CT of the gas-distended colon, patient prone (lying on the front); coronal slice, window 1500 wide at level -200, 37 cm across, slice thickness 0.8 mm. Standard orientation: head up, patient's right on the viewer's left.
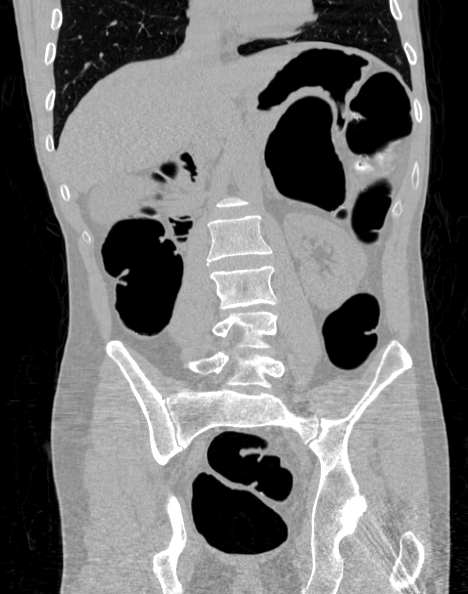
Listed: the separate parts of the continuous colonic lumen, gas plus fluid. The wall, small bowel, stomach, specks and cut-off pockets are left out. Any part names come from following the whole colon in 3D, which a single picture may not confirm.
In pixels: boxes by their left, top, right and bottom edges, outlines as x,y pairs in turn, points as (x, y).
The open lumen of the colon shows in 8 places.
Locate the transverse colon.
On the patient's left, (l=265, t=96, r=344, b=210), 5.2 cm wide, gas only.
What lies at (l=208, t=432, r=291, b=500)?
Sigmoid colon, 2.5 cm wide, gas only.
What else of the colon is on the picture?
Ascending colon, on the patient's right, (l=102, t=219, r=182, b=335), 4.2 cm wide, gas only.
Hepatic flexure, on the patient's right, (l=162, t=164, r=174, b=175), 0.8 cm wide, filled with gas.
Rectum, across the midline, (l=192, t=473, r=286, b=553), 4.8 cm wide, gas-filled, no fluid.
Descending colon near the sigmoid colon, on the patient's left, (l=323, t=294, r=378, b=369), 3.2 cm wide, no fluid.
Splenic flexure, on the patient's left, (l=346, t=72, r=411, b=154), 3.8 cm wide, gas only.
Descending colon, on the patient's left, (l=352, t=183, r=390, b=242), 2.5 cm wide, gas-filled, no fluid.